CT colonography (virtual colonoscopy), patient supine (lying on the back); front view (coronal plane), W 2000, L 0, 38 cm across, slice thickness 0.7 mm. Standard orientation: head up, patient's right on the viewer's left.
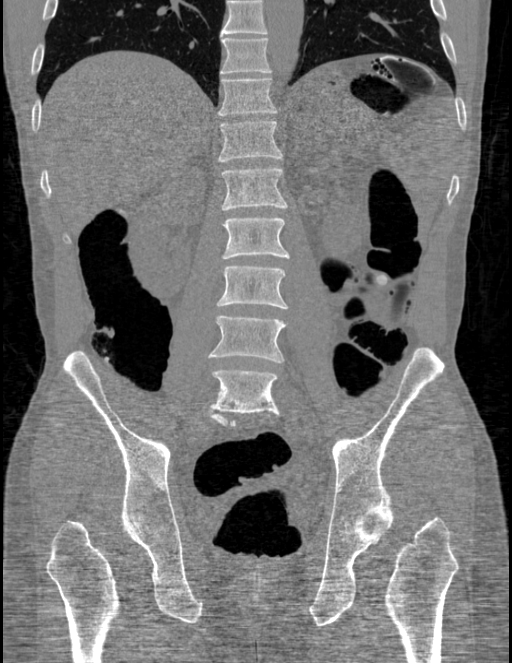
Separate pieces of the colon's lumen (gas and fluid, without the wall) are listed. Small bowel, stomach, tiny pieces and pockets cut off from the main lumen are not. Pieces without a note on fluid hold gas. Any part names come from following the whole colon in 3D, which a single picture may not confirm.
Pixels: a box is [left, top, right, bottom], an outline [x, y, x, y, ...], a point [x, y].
The open lumen of the colon shows in 7 places.
1. Ascending colon near the cecum, on the patient's right: outline [107, 210, 121, 216, 126, 223, 126, 231, 118, 244, 126, 245, 131, 275, 141, 288, 157, 299, 161, 306, 166, 307, 170, 319, 168, 356, 165, 369, 161, 372, 160, 386, 156, 390, 142, 388, 129, 376, 121, 374, 110, 361, 113, 352, 108, 353, 102, 343, 97, 351, 100, 352, 97, 351, 98, 341, 94, 335, 102, 333, 107, 340, 111, 340, 115, 329, 106, 324, 97, 328, 96, 309, 83, 275, 78, 242, 84, 228, 97, 215]; 4.2 cm wide.
2. Upper rectum or lowest sigmoid colon, near the midline: outline [266, 433, 272, 433, 286, 443, 290, 456, 285, 462, 279, 465, 273, 463, 271, 471, 264, 471, 258, 476, 239, 475, 237, 481, 240, 484, 222, 493, 206, 495, 200, 491, 195, 484, 198, 481, 194, 480, 194, 472, 204, 452, 224, 442, 254, 440]; 3.1 cm wide.
3. Rectum, near the midline: [213, 492, 300, 556]; 4.2 cm wide.
4. Junction of the sigmoid and descending colon, on the patient's left: [334, 343, 381, 394]; 2.7 cm wide.
5. Descending colon, on the patient's left: [345, 299, 363, 317]; 1.1 cm wide.
6. Left colic (splenic) flexure running into the transverse colon, on the patient's left: outline [382, 57, 405, 60, 426, 70, 433, 80, 430, 93, 411, 95, 392, 114, 377, 113, 353, 94, 351, 84, 355, 79, 362, 76, 365, 78, 367, 75, 392, 82, 391, 77, 374, 68, 373, 61]; 2.3 cm wide; gas, with bright residue at its wall.
7. Descending colon, on the patient's left: [367, 170, 420, 278]; 3.3 cm wide.